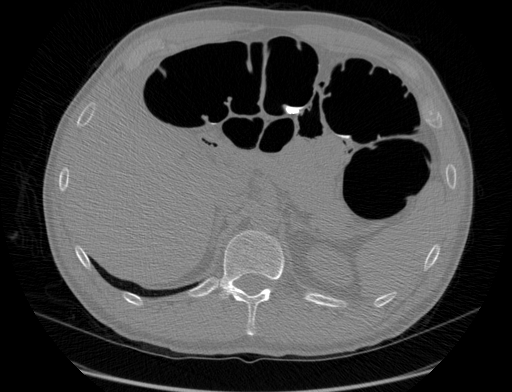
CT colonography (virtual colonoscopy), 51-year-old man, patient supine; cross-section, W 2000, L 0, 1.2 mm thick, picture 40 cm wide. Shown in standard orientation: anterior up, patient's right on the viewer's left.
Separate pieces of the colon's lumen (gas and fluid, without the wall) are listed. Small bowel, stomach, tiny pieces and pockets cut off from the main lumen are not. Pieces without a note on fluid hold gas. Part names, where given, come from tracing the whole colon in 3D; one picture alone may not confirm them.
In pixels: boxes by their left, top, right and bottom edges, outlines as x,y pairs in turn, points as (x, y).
The slice lies about 13 cm above the iliac crests. The open lumen of the colon shows in 4 places.
Hepatic flexure, on the patient's right, at (l=144, t=41, r=261, b=126): 5.0 cm wide. Transverse colon, on the patient's left, at (l=264, t=37, r=317, b=114): 3.7 cm wide, 5% of it is fluid, contrast-tagged, about 1500 HU, up to 8 mm deep, fluid at (l=285, t=104, r=301, b=113). Transverse colon near the left colic (splenic) flexure, on the patient's left, at (l=323, t=59, r=419, b=142): 4.9 cm wide, gas, with bright residue at its wall. Descending colon, on the patient's left, at (l=343, t=139, r=429, b=218): 5.0 cm wide.